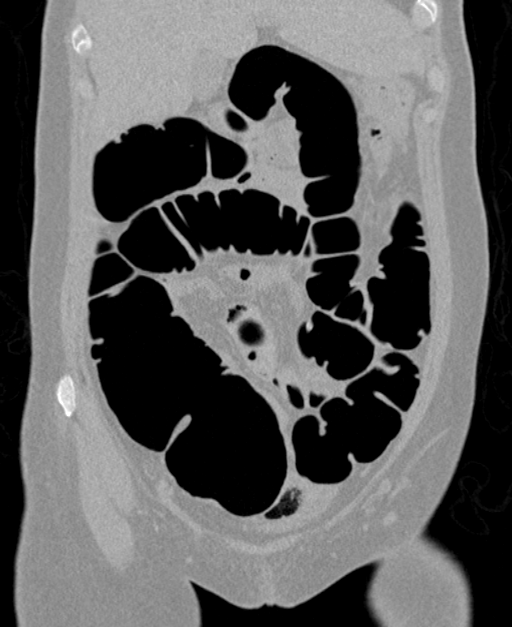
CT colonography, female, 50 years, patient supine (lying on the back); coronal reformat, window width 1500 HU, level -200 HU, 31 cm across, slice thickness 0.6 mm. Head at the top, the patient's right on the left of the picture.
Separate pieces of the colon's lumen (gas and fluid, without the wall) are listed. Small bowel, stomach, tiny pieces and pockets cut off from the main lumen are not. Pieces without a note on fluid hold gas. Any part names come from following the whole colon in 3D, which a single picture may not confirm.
Pixels: a box is [left, top, right, bottom], an outline [x, y, x, y, ...], a point [x, y].
Colon lumen: 13 pieces.
1. Colon, on the patient's right: outline [112, 253, 117, 254, 132, 271, 122, 281, 114, 283, 91, 295, 89, 292, 95, 262, 98, 258]; 1.8 cm wide.
2. Colon, on the patient's right: outline [138, 276, 163, 287, 172, 309, 170, 316, 181, 318, 193, 337, 215, 353, 224, 368, 220, 374, 245, 379, 271, 409, 282, 438, 286, 467, 278, 493, 258, 513, 235, 514, 215, 498, 192, 494, 181, 487, 169, 470, 166, 452, 191, 423, 190, 414, 177, 421, 163, 449, 155, 450, 130, 436, 110, 406, 99, 376, 102, 358, 92, 356, 93, 345, 102, 344, 104, 339, 93, 338, 89, 304, 101, 296, 107, 295, 108, 299, 119, 295]; 6.5 cm wide.
3. Colon, on the patient's right: outline [179, 117, 194, 120, 239, 146, 245, 155, 243, 166, 227, 178, 214, 176, 206, 138, 205, 174, 195, 184, 154, 198, 122, 221, 104, 217, 94, 195, 96, 156, 108, 143, 120, 143, 122, 134, 126, 136, 136, 126, 165, 130, 166, 121]; 4.3 cm wide.
4. Colon, on the patient's right: outline [151, 207, 155, 207, 164, 225, 183, 246, 194, 263, 193, 268, 183, 266, 179, 271, 174, 266, 168, 271, 142, 269, 120, 252, 120, 237, 141, 212]; 3.0 cm wide.
5. Colon, across the midline: [162, 189, 308, 253]; 3.4 cm wide.
6. Colon, near the midline: [228, 112, 244, 129]; 0.8 cm wide.
7. Colon, on the patient's left: outline [263, 46, 282, 48, 319, 66, 349, 95, 355, 113, 359, 165, 351, 205, 339, 213, 313, 215, 309, 211, 305, 189, 311, 182, 330, 176, 308, 176, 302, 171, 303, 133, 283, 99, 291, 86, 284, 80, 274, 90, 274, 102, 259, 119, 247, 115, 230, 98, 229, 87, 236, 66, 246, 53]; 3.6 cm wide.
8. Colon, near the midline: [241, 323, 259, 342]; 1.0 cm wide.
9. Colon, on the patient's left: outline [389, 353, 406, 357, 417, 369, 413, 376, 418, 379, 406, 410, 381, 391, 372, 391, 376, 399, 398, 413, 400, 427, 395, 436, 368, 462, 359, 462, 349, 451, 346, 458, 350, 470, 342, 480, 318, 483, 302, 475, 297, 470, 292, 440, 296, 422, 313, 416, 317, 432, 323, 437, 328, 424, 321, 414, 323, 405, 339, 398, 351, 407, 354, 400, 346, 394, 351, 383, 374, 369, 386, 375, 397, 373, 401, 366, 384, 359]; 3.3 cm wide.
10. Colon, on the patient's left: outline [316, 312, 355, 328, 373, 345, 371, 359, 365, 368, 351, 377, 335, 378, 327, 371, 327, 359, 318, 364, 314, 355, 304, 354, 299, 343, 300, 328, 304, 326, 307, 334, 311, 331, 314, 326, 312, 317]; 2.7 cm wide.
11. Colon, on the patient's left: outline [352, 254, 357, 258, 357, 265, 348, 280, 348, 286, 351, 288, 348, 294, 360, 292, 361, 312, 365, 312, 364, 322, 359, 317, 351, 320, 348, 317, 337, 316, 335, 313, 338, 303, 329, 309, 322, 308, 310, 298, 306, 286, 308, 279, 322, 273, 313, 269, 316, 261]; 2.1 cm wide.
12. Colon, on the patient's left: [313, 218, 358, 253]; 2.1 cm wide.
13. Colon, on the patient's left: [368, 205, 429, 348]; 3.4 cm wide.